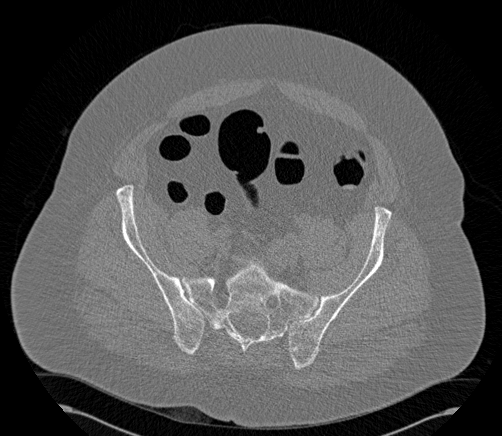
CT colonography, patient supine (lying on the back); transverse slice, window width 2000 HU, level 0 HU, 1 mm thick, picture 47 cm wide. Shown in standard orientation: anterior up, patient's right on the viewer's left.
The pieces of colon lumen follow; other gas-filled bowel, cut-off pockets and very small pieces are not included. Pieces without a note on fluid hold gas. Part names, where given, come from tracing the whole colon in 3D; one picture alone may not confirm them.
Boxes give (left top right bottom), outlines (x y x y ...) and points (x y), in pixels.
The slice lies about 7 cm below the iliac crests. The open lumen of the colon shows in 4 places.
Sigmoid colon, near the midline, at (219 110 269 183): 4.2 cm wide. Sigmoid colon, on the patient's left, at (275 158 303 183): 2.3 cm wide. Sigmoid colon, on the patient's left, at (282 142 297 153): 1.0 cm wide. Sigmoid colon, on the patient's left, at (334 159 362 185): 2.2 cm wide.
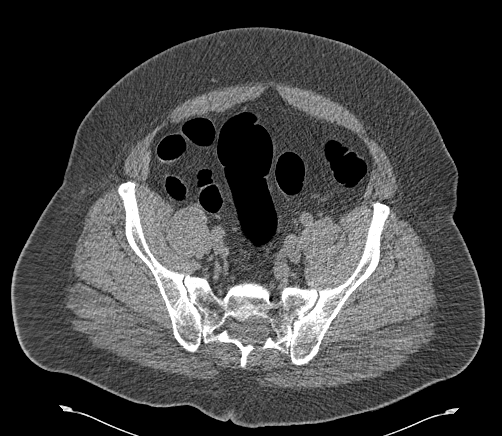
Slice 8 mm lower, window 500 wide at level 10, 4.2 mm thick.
Colon lumen: 3 pieces.
Sigmoid colon near the rectum, near the midline, at outline (246 113 253 116 254 127 259 126 267 133 271 145 269 166 260 178 264 180 275 221 271 234 263 240 250 236 240 219 226 173 228 166 221 161 218 152 224 126): 4.6 cm wide. Sigmoid colon, on the patient's left, at (276 153 303 193): 2.5 cm wide. Sigmoid colon, on the patient's left, at outline (330 143 336 143 338 145 338 150 342 148 342 152 337 158 338 160 352 153 353 158 358 163 360 160 363 162 365 167 364 173 353 184 349 185 348 181 339 181 337 179 335 175 336 171 327 153 327 148): 2.2 cm wide.
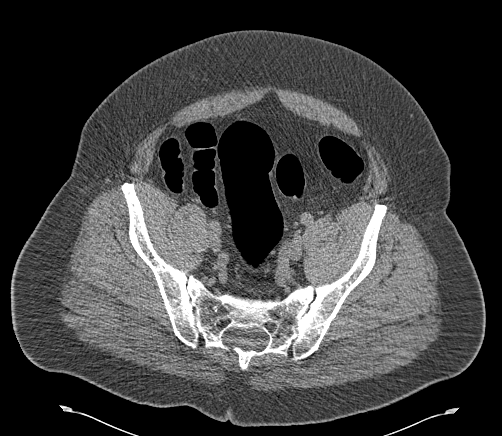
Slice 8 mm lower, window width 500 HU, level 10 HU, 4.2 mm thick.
3 separate pieces of colon lumen.
Sigmoid colon near the rectum, near the midline, at (219 122 282 261): 4.9 cm wide. Sigmoid colon, on the patient's left, at (277 156 303 194): 2.4 cm wide. Sigmoid colon, on the patient's left, at outline (327 137 339 140 352 150 357 159 360 159 362 167 352 179 348 181 344 180 345 174 336 176 333 174 333 169 328 167 323 160 320 143): 2.6 cm wide.